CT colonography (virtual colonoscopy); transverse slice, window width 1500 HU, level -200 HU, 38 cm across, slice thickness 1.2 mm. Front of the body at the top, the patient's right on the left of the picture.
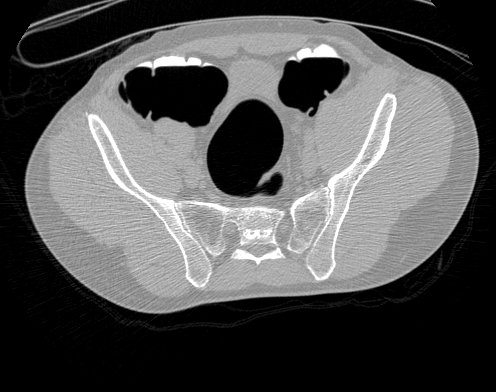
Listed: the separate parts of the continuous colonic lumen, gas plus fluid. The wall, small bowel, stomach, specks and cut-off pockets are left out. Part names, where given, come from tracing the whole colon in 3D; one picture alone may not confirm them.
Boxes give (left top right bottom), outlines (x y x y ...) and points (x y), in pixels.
The fluid lies against the front wall of the bowel, so the patient is prone (lying on the front).
Level: about 7 cm below the top of the iliac crests. Colon lumen: 3 pieces.
| Part | Side | Place | Width | Content |
| --- | --- | --- | --- | --- |
| cecum | on the patient's right | (119 57 227 126) | 4.7 cm | about 10% fluid, tagged bright, near 1050 HU, up to 10 mm deep, fluid at (135 57 212 69) |
| sigmoid colon near the rectum | near the midline | (207 100 282 196) | 5.0 cm | filled with gas |
| sigmoid colon | on the patient's left | outline (321 45 333 49 348 69 332 91 322 91 325 96 318 101 315 112 309 115 313 106 303 111 282 101 279 84 288 58 302 49 314 49) | 3.5 cm | fluid fills about 15%, tagged (730 HU), up to 14 mm deep, fluid at (288 45 339 62) |